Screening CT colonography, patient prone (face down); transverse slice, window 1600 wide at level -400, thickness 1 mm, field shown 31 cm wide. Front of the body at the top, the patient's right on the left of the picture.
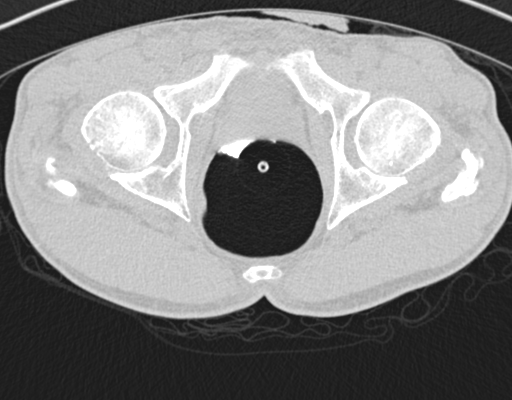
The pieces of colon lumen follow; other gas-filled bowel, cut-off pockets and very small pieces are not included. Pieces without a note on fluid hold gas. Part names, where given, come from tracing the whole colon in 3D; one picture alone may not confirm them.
Pixels: a box is [left, top, right, bottom], an outline [x, y, x, y, ...], a point [x, y].
Level: about 14 cm below the top of the iliac crests. The open lumen of the colon shows in one place.
1. Rectum, near the midline: [204, 141, 322, 256]; 6.4 cm wide; under 5% fluid, tagged (1170 HU), up to 7 mm deep, fluid at [222, 145, 238, 156].